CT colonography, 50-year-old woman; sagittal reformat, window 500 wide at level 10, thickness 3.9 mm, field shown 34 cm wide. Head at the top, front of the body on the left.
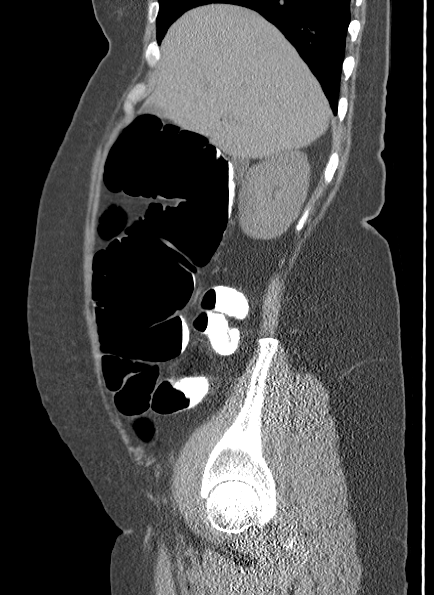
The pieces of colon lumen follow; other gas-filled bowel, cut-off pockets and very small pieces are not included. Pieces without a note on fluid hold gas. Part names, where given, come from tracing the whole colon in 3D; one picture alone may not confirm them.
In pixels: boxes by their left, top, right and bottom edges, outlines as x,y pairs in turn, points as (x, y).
Position: supine (face up), as the fluid layers on the posterior side.
The plane lies 7 cm right of the midline. Colon lumen: one piece.
1. Stretch from the hepatic flexure to the cecum: outline (144,116,160,122,160,133,167,125,177,128,177,136,186,131,203,137,200,149,210,145,214,161,231,164,234,184,230,218,204,264,149,231,193,268,172,257,191,278,190,294,142,330,183,318,186,344,165,359,104,349,97,309,106,306,93,294,94,275,108,277,94,269,98,252,143,226,152,204,165,212,189,201,158,192,129,194,121,172,118,188,107,184,113,146); 5.8 cm wide; a little fluid, contrast-tagged, about 610 HU, up to 7 mm deep, fluid at (l=226, t=163, r=234, b=219) and (l=180, t=318, r=187, b=347).